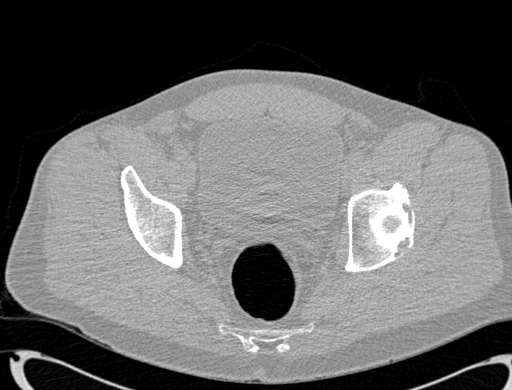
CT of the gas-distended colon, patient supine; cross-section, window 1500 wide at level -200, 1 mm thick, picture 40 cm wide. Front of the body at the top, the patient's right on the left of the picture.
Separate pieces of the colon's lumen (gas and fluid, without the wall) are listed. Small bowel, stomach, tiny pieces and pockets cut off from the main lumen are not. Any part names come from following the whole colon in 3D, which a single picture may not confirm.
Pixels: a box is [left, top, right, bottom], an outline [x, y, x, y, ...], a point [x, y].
Height: about 14 cm below the top of the iliac crests. One piece of colon lumen.
1. Rectum, near the midline: [232, 244, 294, 319]; 4.6 cm wide; no fluid.